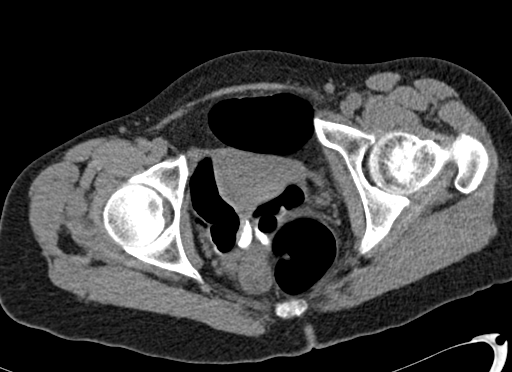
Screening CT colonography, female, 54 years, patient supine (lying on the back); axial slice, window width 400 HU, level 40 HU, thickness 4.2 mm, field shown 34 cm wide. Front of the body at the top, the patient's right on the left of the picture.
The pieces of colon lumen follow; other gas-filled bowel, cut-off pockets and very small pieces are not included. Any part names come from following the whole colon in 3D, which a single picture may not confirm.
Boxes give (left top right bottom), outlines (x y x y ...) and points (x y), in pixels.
Height: about 15 cm below the iliac crests. The open lumen of the colon shows in 2 places.
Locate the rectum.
(276 222 334 291), 2.9 cm wide, gas-filled, no fluid.
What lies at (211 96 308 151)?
Transverse colon, 3.6 cm wide, filled with gas.
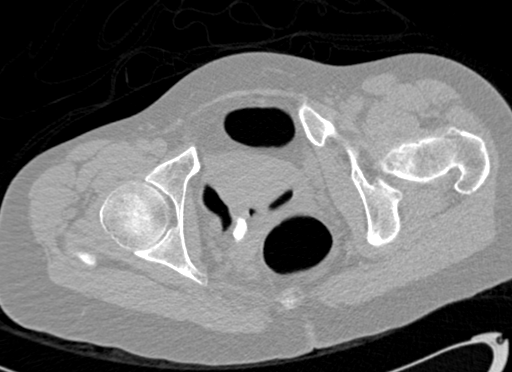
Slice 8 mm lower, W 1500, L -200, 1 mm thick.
2 separate pieces of colon lumen.
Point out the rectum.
(264 217 331 272), 3.3 cm wide, gas-filled, no fluid.
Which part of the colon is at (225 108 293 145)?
Transverse colon, 2.5 cm wide, gas-filled, no fluid.
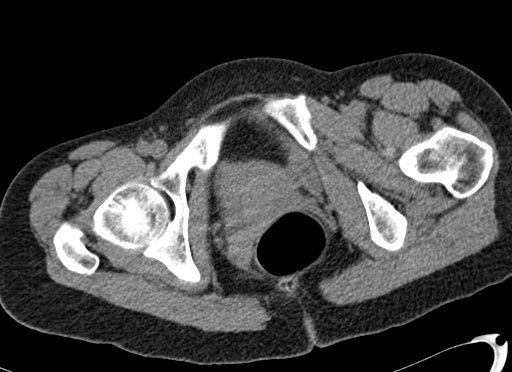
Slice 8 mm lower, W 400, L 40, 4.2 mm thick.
The open lumen of the colon shows in one place.
1. Rectum: (259 216 321 272); 3.2 cm wide; no fluid.